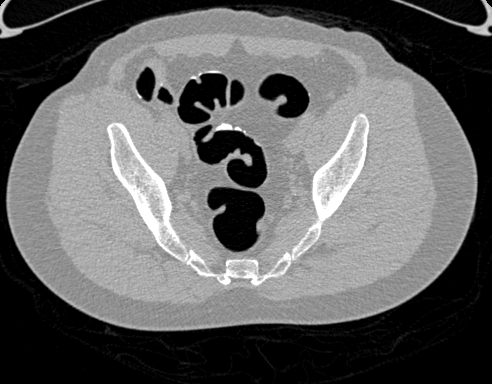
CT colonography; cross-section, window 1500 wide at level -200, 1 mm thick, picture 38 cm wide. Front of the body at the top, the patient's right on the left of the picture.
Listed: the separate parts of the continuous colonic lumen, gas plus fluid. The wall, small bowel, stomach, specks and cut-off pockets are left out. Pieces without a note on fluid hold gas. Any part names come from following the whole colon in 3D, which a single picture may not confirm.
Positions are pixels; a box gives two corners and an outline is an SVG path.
Patient prone: fluid settles along the front wall.
The slice lies about 10 cm below the top of the iliac crests. 5 separate pieces of colon lumen.
1. Sigmoid colon, on the patient's right: outline M203 74H220L225 77V104L221 105L220 100L214 97L212 99L213 108L211 109L199 100H195L192 105L208 114L209 117L195 123L184 121L178 111L180 97L189 81L194 80L197 84H200L202 82L200 77Z; 1.8 cm wide; gas, with bright residue at its wall.
2. Sigmoid colon, near the midline: outline M220 124L238 127L245 137L260 148L266 173L259 185L246 186L236 182L229 175L227 167L232 160H241L247 167L253 165L251 154L241 153L239 147L228 152L218 162L209 163L200 158L198 145L194 139L196 132L206 126L211 127L200 139L205 143L214 136Z; 2.1 cm wide; 5% of it is fluid, tagged (980 HU), up to 6 mm deep, fluid at x1=216 y1=124 x2=240 y2=131.
3. Upper rectum or lowest sigmoid colon, near the midline: x1=208 y1=188 x2=264 y2=250; 3.1 cm wide.
4. Sigmoid colon, near the midline: x1=231 y1=81 x2=243 y2=103; 0.9 cm wide.
5. Sigmoid colon, on the patient's left: outline M276 74L294 78L306 91L308 97L307 105L298 115L283 116L279 114V107L288 101L284 93H280L272 99L266 98L260 93V87L263 82L268 77Z; 1.6 cm wide.
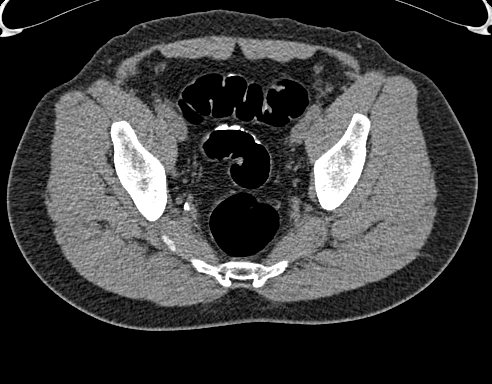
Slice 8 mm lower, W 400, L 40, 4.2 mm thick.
The open lumen of the colon shows in 5 places.
1. Sigmoid colon, on the patient's right: x1=180 y1=102 x2=197 y2=120; 0.5 cm wide.
2. Sigmoid colon, near the midline: outline M211 75L220 77L219 85L224 90L227 87L228 78H241L245 83L240 99L243 105L247 102L250 86H257L261 95L260 118L257 114L249 118L240 116L234 104L230 113L215 115V101L211 96L206 99L208 104L206 114L183 96L187 88Z; 1.6 cm wide.
3. Sigmoid colon, near the midline: outline M221 126L240 127L255 144L264 149L268 156V171L266 178L260 184L254 187L245 186L233 177L232 168L234 166L240 168L245 164L244 155L233 156L235 153L232 150L218 157L207 151V142L216 128Z; 2.1 cm wide; 5% of it is fluid, contrast-tagged, about 560 HU, up to 5 mm deep, fluid at x1=216 y1=126 x2=242 y2=132.
4. Rectum near the sigmoid colon, near the midline: x1=210 y1=194 x2=276 y2=255; 3.6 cm wide.
5. Sigmoid colon, on the patient's left: outline M286 81L291 82L302 89L306 98V104L301 112L295 116L289 112L285 116L287 121L284 123H272L266 121V111L270 117L274 112V108L268 100V95L270 92H273L276 95L284 92L287 89Z; 1.9 cm wide.
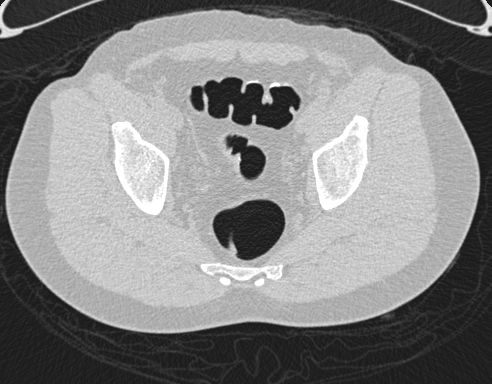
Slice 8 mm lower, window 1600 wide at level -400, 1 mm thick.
Colon lumen: 4 pieces.
1. Sigmoid colon, on the patient's right: x1=191 y1=86 x2=203 y2=109; 0.8 cm wide.
2. Sigmoid colon, across the midline: outline M226 78L241 80L239 91L242 94L247 85H260L262 105L273 103L271 88L289 87L299 99L298 107L295 109L291 104L288 107L291 119L279 128L257 123L255 113L250 116L251 121L247 124L234 121L232 103L227 105L226 116L215 117L209 113V97L204 88L209 81L220 83Z; 1.9 cm wide; gas, with bright residue at its wall.
3. Rectum near the sigmoid colon, near the midline: x1=213 y1=200 x2=284 y2=259; 3.9 cm wide.
4. Sigmoid colon, near the midline: outline M235 135L236 138L241 137L246 139L245 145L247 147H256L264 156V164L262 169L255 176L248 178L242 173L240 165L242 160L241 152L237 151L232 153L233 146L228 145L227 138H232Z; 1.8 cm wide.